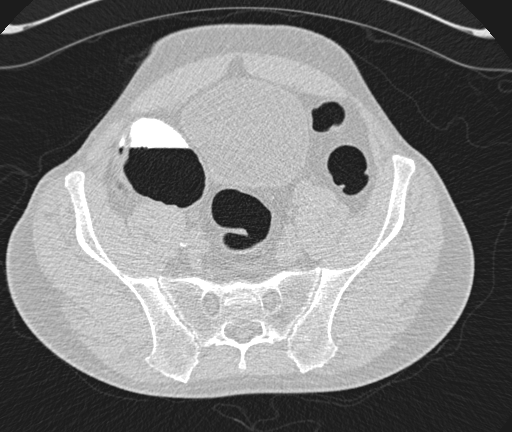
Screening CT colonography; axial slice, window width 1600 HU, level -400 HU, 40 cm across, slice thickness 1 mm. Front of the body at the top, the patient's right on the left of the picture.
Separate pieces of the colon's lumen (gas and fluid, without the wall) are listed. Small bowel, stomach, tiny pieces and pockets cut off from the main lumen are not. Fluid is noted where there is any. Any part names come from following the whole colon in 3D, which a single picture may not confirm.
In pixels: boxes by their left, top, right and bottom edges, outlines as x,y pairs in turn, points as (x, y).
Position: prone (lying on the front), as the fluid layers on the anterior side.
Height: about 7 cm below the top of the iliac crests. 4 separate pieces of colon lumen.
1. Cecum, on the patient's right: (l=124, t=118, r=204, b=206); 5.2 cm wide; fluid fills about 30%, contrast-tagged, about 740 HU, up to 25 mm deep, fluid at (l=128, t=118, r=188, b=149).
2. Sigmoid colon, near the midline: (l=212, t=190, r=270, b=248); 2.8 cm wide.
3. Sigmoid colon, on the patient's left: (l=312, t=102, r=343, b=130); 1.6 cm wide.
4. Sigmoid colon near the descending colon, on the patient's left: (l=328, t=146, r=367, b=194); 2.8 cm wide.